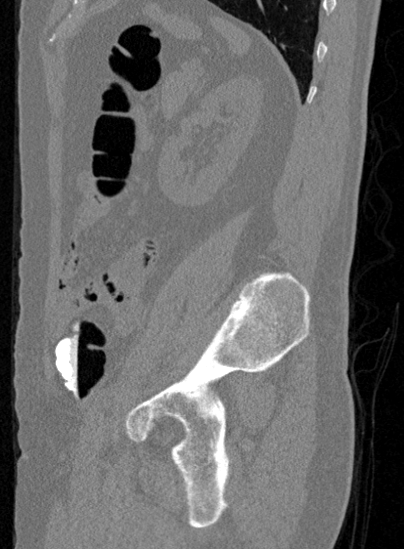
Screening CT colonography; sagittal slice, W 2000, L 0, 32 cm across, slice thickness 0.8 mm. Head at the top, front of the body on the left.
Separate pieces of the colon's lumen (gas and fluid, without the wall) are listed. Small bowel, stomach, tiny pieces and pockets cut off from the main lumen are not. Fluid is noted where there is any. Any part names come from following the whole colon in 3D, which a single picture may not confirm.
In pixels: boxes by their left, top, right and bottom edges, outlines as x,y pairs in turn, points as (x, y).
The fluid lies against the anterior wall of the bowel, so the patient is prone (lying on the front).
The plane lies 7 cm left of the midline. Colon lumen: 5 pieces.
| Part | Place | Width | Content |
| --- | --- | --- | --- |
| sigmoid colon | (l=55, t=323, r=104, b=397) | 3.1 cm | 45% of it is fluid, contrast-tagged, about 1590 HU, up to 20 mm deep, fluid at (l=75, t=323, r=80, b=330) and (l=55, t=335, r=80, b=396) |
| transverse colon | (l=93, t=115, r=134, b=179) | 3.0 cm | gas |
| transverse colon | (l=97, t=180, r=124, b=195) | 1.2 cm | gas |
| transverse colon | (l=102, t=84, r=129, b=111) | 1.7 cm | gas |
| descending colon running into the left colic (splenic) flexure | (l=109, t=26, r=159, b=90) | 2.6 cm | gas |